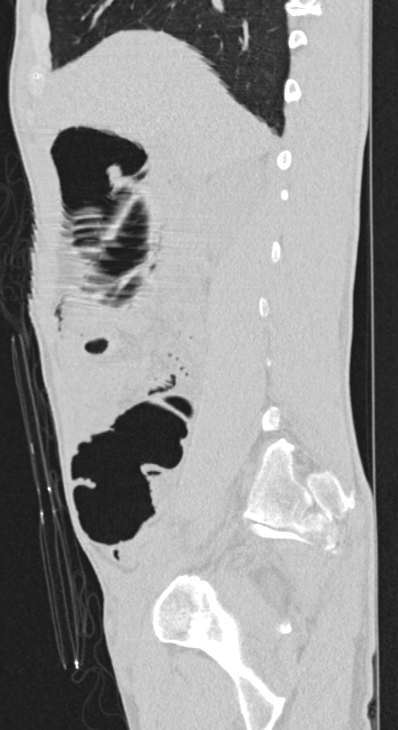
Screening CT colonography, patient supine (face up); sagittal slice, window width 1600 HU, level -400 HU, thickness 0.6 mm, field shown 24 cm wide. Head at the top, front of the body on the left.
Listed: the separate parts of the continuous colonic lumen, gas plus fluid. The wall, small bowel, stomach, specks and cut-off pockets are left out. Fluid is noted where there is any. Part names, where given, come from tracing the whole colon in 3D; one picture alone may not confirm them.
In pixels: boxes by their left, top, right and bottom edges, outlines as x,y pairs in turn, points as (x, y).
The plane lies 4 cm right of the midline. 4 separate pieces of colon lumen.
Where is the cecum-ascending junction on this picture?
(l=166, t=398, r=190, b=415), 0.7 cm wide.
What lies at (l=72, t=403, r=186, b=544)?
Cecum, 3.6 cm wide.
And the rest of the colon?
Transverse colon running into the hepatic flexure, outline (70,128,94,129,126,139,146,155,133,174,124,175,116,162,105,169,111,188,106,196,117,203,112,214,101,213,103,210,93,205,70,214,64,208,67,206,51,150,59,134), 3.3 cm wide.
Ascending colon, outline (137,203,140,206,138,213,144,216,143,222,138,225,145,227,143,232,138,235,144,239,142,244,136,248,145,250,145,252,142,257,133,261,138,262,137,264,121,271,118,275,105,273,102,271,107,270,100,266,99,261,113,258,107,253,106,248,122,247,123,245,116,241,118,236,127,237,130,235,123,231,122,228,124,224,132,222,128,218), 1.3 cm wide.